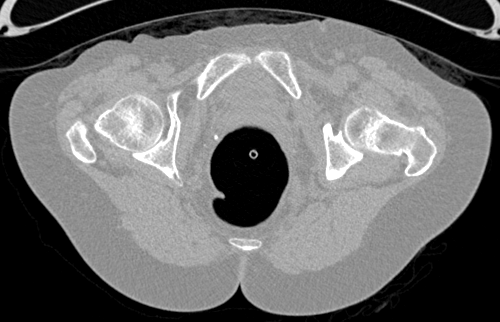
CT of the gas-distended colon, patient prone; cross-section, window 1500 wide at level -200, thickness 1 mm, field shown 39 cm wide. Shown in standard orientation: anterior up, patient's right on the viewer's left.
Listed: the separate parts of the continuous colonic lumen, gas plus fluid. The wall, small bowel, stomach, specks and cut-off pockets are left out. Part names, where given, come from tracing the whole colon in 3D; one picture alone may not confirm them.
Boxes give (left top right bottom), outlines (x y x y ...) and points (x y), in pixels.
Height: about 15 cm below the iliac crests. One piece of colon lumen.
Rectum, near the midline, at (211 128 287 226): 5.7 cm wide, filled with gas.